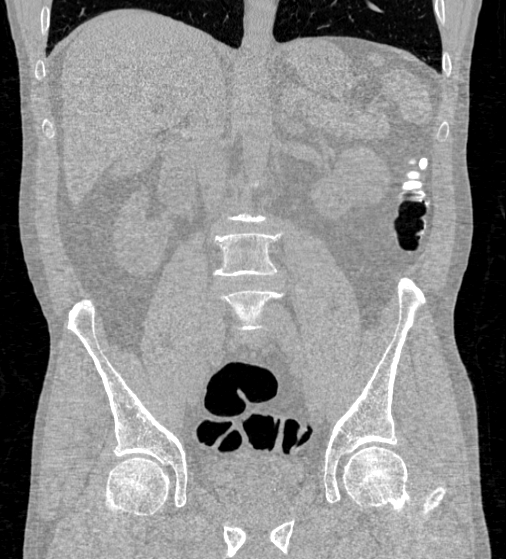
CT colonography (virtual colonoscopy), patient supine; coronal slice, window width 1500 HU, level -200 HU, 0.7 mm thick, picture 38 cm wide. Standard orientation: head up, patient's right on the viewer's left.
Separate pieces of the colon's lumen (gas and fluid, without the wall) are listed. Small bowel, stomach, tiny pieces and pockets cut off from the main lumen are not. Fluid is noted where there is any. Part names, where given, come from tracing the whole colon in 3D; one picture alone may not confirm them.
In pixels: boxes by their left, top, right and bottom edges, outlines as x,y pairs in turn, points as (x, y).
6 separate pieces of colon lumen.
1. Sigmoid colon near the rectum, near the midline: (l=205, t=363, r=276, b=415); 2.4 cm wide.
2. Sigmoid colon, near the midline: (l=243, t=415, r=279, b=449); 2.1 cm wide.
3. Sigmoid colon, on the patient's left: (l=283, t=420, r=298, b=452); 1.0 cm wide.
4. Sigmoid colon, on the patient's left: (l=298, t=427, r=311, b=445); 0.4 cm wide.
5. Descending colon, on the patient's left: outline (410,171,418,173,417,179,421,182,420,189,423,192,422,200,427,204,425,213,420,218,423,220,424,225,420,230,421,233,418,232,416,235,418,237,417,247,405,249,400,245,395,221,400,214,401,196,404,191,402,186,405,181,410,179,407,176); 1.9 cm wide; 35% of it is fluid, tagged bright, near 610 HU, fluid at (l=400, t=171, r=427, b=207).
6. Descending colon, on the patient's left: (l=407, t=158, r=427, b=168); 0.7 cm wide; filled with fluid, tagged bright, near 870 HU.